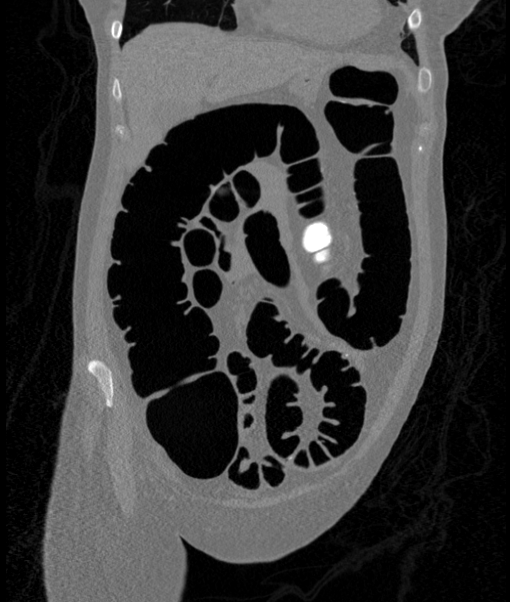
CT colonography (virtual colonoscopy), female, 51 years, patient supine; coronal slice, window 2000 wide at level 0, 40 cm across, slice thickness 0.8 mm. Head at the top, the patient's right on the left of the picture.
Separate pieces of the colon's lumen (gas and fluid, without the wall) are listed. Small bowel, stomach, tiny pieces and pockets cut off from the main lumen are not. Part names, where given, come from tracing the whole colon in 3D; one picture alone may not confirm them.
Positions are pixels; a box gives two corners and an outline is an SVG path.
11 separate pieces of colon lumen.
1. Colon, on the patient's right: outline M255 103L293 106L313 128L318 148L284 162V126L278 122L268 155L255 151L231 172L223 169L222 178L208 184L199 212L176 222L185 229L169 244L179 248L186 295L175 303H190L184 315L194 307L205 313L208 335L218 347L206 357L215 359L212 369L175 386L223 373L237 404L231 459L219 474L195 477L172 460L148 426L149 403L174 386L142 396L133 385L129 352L137 343L125 337L132 327L122 329L114 317L119 305L113 302L121 295L111 297L108 289L109 269L122 263L112 256V239L117 215L129 211L122 203L126 186L134 184L130 180L141 168L152 171L146 160L155 146L168 143L170 130L199 115Z; 6.2 cm wide; filled with gas.
2. Colon, on the patient's left: outline M260 302L275 307L271 318L285 321L284 344L302 336L300 346L307 348L301 359L316 349L315 364L323 353L335 351L347 360L341 372H357L358 381L349 385L364 390L363 419L342 453L333 456L319 438L338 443L319 429L322 422L341 423L323 414L336 405L325 400L327 385L319 390L313 385L310 367L298 372L296 363L277 366L272 353L258 356L250 349L247 328Z; 2.8 cm wide; gas-filled, no fluid.
3. Colon, near the midline: x1=265 y1=376 x2=301 y2=457; 2.1 cm wide; gas only.
4. Colon, on the patient's left: x1=288 y1=159 x2=321 y2=191; 1.9 cm wide; gas only.
5. Colon, on the patient's left: x1=295 y1=450 x2=307 y2=466; 0.8 cm wide; gas only.
6. Colon, on the patient's left: outline M315 188H320L321 195L315 199L321 202L322 209L319 213L307 217L300 212V209L311 204L316 200L312 199L299 202L297 196L302 195L305 192Z; 1.0 cm wide; gas-filled, no fluid.
7. Colon, on the patient's left: x1=303 y1=221 x2=331 y2=262; 2.1 cm wide; fluid for the most part.
8. Colon, on the patient's left: outline M312 441H314L320 447L322 452L328 458L327 460L318 464L315 463L311 456L309 448Z; 0.9 cm wide; filled with gas.
9. Colon, on the patient's left: outline M373 158H391L395 162L407 219L410 266L404 312L397 316L401 319L398 331L383 345L370 336L371 347L362 349L328 330L318 313V305L325 298H318L317 292L323 283L334 278L348 296L345 316L349 318L357 310L354 298L361 289L358 275L365 271L363 260L371 255L363 245L355 167L359 160Z; 3.7 cm wide; gas only.
10. Colon, on the patient's left: x1=325 y1=101 x2=393 y2=155; 3.3 cm wide; filled with gas.
11. Colon, on the patient's left: x1=330 y1=67 x2=397 y2=103; 2.3 cm wide; filled with gas.